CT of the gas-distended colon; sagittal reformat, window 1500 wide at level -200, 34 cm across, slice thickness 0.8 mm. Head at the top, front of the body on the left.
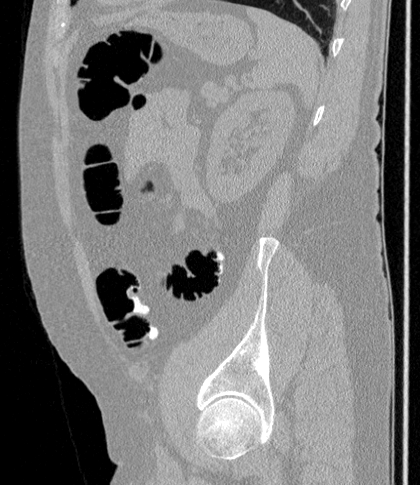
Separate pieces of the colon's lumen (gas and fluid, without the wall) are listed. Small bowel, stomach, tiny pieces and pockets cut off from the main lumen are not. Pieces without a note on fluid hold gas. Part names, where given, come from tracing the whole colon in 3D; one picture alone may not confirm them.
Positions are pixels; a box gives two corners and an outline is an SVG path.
Patient supine (lying on the back): fluid settles along the back wall.
The plane lies 8 cm left of the midline. 8 separate pieces of colon lumen.
| Part | Place | Width | Content |
| --- | --- | --- | --- |
| splenic flexure running into the transverse colon | outline M121 31L151 36L147 57L141 49L139 51L147 70L130 83L115 74L112 80L127 90V102L100 119L90 118L80 107L78 93L92 79L78 73L81 67L86 69L89 66L83 61L90 48L99 42L110 46L108 38L112 34L120 37Z | 3.0 cm | gas |
| transverse colon | x1=84 y1=163 x2=124 y2=211 | 2.5 cm | gas |
| transverse colon | x1=85 y1=144 x2=110 y2=164 | 1.4 cm | gas |
| transverse colon | x1=96 y1=213 x2=119 y2=223 | 0.8 cm | gas |
| sigmoid colon | outline M109 268L115 269L119 275L123 276L125 274L123 270L135 277V284H130L126 288L125 294L128 300H131V297H137L139 302L148 308L146 313L130 310L121 319H108L99 298L96 280L101 273Z | 2.4 cm | 10% of it is fluid, tagged (590 HU), up to 15 mm deep, fluid at x1=131 y1=297 x2=148 y2=312 |
| sigmoid colon | outline M133 316L147 323L148 326L154 327L157 331L156 336H141L136 339H130L125 341L124 333L126 330L124 328L118 329L114 326L125 322Z | 1.6 cm | fluid fills about 20%, contrast-tagged, about 650 HU, up to 12 mm deep, fluid at x1=143 y1=326 x2=157 y2=337 |
| splenic flexure | x1=151 y1=44 x2=160 y2=61 | 0.6 cm | gas |
| junction of the sigmoid and descending colon | outline M192 251H198L205 258L212 252L213 256L219 253L222 258L218 262L222 268L216 276V285L210 291H201L200 297L196 291H193L192 294L195 298L188 300L184 298L183 292L180 293L179 297L175 296L171 283L167 288V278L168 275L170 276L173 273V266L175 265L185 270L187 278L196 276L186 262Z | 2.1 cm | about 5% fluid, tagged (380 HU), up to 7 mm deep, fluid at x1=214 y1=253 x2=222 y2=275 |